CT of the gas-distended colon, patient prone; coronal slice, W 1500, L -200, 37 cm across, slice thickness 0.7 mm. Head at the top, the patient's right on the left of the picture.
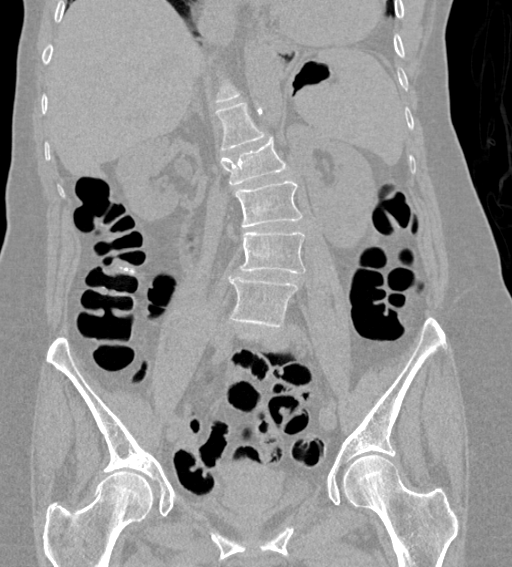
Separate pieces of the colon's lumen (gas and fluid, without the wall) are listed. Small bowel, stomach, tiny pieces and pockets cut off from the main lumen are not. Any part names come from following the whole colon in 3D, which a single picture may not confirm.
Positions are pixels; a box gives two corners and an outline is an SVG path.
The open lumen of the colon shows in 15 places.
1. Hepatic flexure, on the patient's right: x1=74 y1=177 x2=109 y2=230; 2.0 cm wide; no fluid.
2. Ascending colon near the cecum, on the patient's right: x1=78 y1=290 x2=132 y2=339; 1.7 cm wide; filled with gas.
3. Ascending colon, on the patient's right: outline M98 267L101 269L100 271L108 277L115 278L118 276H128L134 278L136 280V288L133 291H128L108 288L104 285L93 286L87 284L86 278L92 270Z; 1.1 cm wide; gas only.
4. Upper cecum or lowest ascending colon, on the patient's right: x1=94 y1=346 x2=133 y2=370; 1.7 cm wide; filled with gas.
5. Ascending colon near the hepatic flexure, on the patient's right: outline M133 231H136L141 236V244L139 246H129L121 248L111 247L104 254H99L95 249V246L99 243L109 245L114 240L129 235Z; 1.0 cm wide; filled with gas.
6. Hepatic flexure, on the patient's right: x1=104 y1=204 x2=124 y2=223; 0.8 cm wide; no fluid.
7. Hepatic flexure running into the ascending colon, on the patient's right: x1=111 y1=216 x2=133 y2=232; 0.9 cm wide; no fluid.
8. Ascending colon near the hepatic flexure, on the patient's right: x1=119 y1=251 x2=144 y2=264; 1.0 cm wide; gas only.
9. Sigmoid colon, on the patient's left: outline M313 441L317 445L318 449L317 461L315 463L308 464L302 456H300L298 459L294 456L293 449L295 448L296 443L300 442L296 448L300 450V455L303 456L306 454V452L310 448L311 442Z; 0.9 cm wide; gas only.
10. Descending colon near the sigmoid colon, on the patient's left: outline M360 269L375 271L381 275L382 284L374 287L383 290L384 296L371 302L375 306L382 303L384 305L382 315L385 317L389 315V309L396 313V318L403 329L398 337L368 338L362 336L356 329L352 318L353 306L350 293L355 274Z; 2.2 cm wide; filled with gas.
11. Descending colon, on the patient's left: x1=361 y1=248 x2=385 y2=267; 1.3 cm wide; no fluid.
12. Descending colon, on the patient's left: outline M397 193L403 195V201L409 209L407 223L404 227L400 225L399 221L382 206V211L391 228L387 234L382 233L374 224L373 213L384 200L394 198Z; 1.3 cm wide; gas-filled, no fluid.
13. Sigmoid-descending junction, on the patient's left: x1=388 y1=268 x2=412 y2=290; 1.6 cm wide; filled with gas.
14. Sigmoid-descending junction, on the patient's left: x1=389 y1=293 x2=404 y2=306; 0.8 cm wide; no fluid.
15. Sigmoid-descending junction, on the patient's left: x1=401 y1=250 x2=411 y2=261; 0.7 cm wide; no fluid.